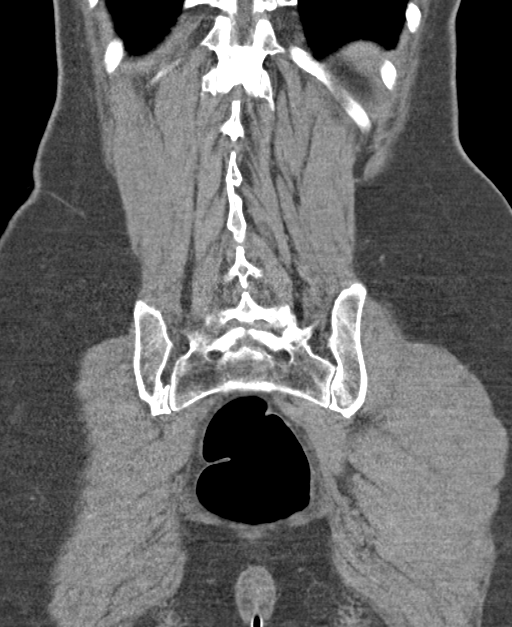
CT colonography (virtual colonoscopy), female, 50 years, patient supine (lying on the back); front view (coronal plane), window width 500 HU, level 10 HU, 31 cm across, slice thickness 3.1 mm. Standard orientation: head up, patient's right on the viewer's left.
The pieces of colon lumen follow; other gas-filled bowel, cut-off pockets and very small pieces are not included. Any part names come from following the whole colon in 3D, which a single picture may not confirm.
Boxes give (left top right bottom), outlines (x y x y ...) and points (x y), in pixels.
The open lumen of the colon shows in one place.
1. Loop of colon, near the midline: (198 399 308 520); 4.9 cm wide; filled with gas.